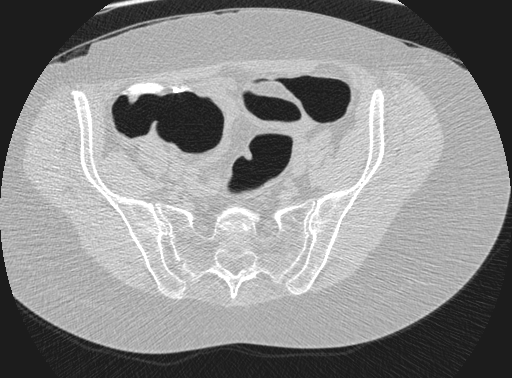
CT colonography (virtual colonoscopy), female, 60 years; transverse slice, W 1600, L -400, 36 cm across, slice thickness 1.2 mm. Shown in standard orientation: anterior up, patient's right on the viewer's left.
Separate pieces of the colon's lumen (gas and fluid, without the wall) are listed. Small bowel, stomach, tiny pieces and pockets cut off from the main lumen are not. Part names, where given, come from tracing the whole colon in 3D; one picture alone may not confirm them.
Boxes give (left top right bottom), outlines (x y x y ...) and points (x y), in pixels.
Patient prone (lying on the front): fluid settles along the anterior wall.
Height: about 6 cm below the top of the iliac crests. Colon lumen: 4 pieces.
Cecum, on the patient's right, at (112 83 223 152): 3.8 cm wide, about 10% fluid, tagged bright, near 500 HU, up to 10 mm deep, fluid at (123 83 190 96). Sigmoid colon, near the midline, at outline (266 134 290 138 291 146 287 163 280 172 259 185 246 189 233 189 229 185 234 174 234 163 241 157 250 161 253 158 250 143 255 137): 2.6 cm wide, gas-filled, no fluid. Sigmoid colon, near the midline, at (244 93 300 120): 1.5 cm wide, no fluid. Sigmoid colon near the descending colon, on the patient's left, at outline (304 76 334 79 346 84 349 90 349 100 340 117 322 122 314 119 306 111 301 100 277 80): 3.0 cm wide, gas-filled, no fluid.
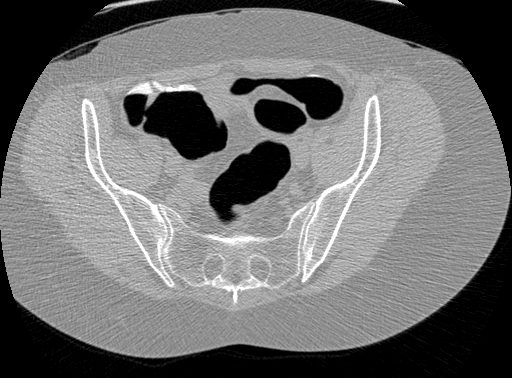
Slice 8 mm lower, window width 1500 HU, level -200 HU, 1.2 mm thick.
The open lumen of the colon shows in 4 places.
Cecum, on the patient's right, at outline (144 83 150 88 196 87 215 125 219 128 223 123 225 126 224 147 187 158 167 136 145 131 148 118 144 114 139 123 131 124 124 101 131 89): 3.7 cm wide, fluid fills about 10%, tagged (500 HU), fluid at (127 83 199 95). Sigmoid colon near the rectum, near the midline, at outline (265 142 283 145 287 149 288 169 274 188 248 203 232 204 227 211 233 216 221 218 210 201 213 184 236 158 248 155): 3.1 cm wide, filled with gas. Sigmoid colon near the descending colon, on the patient's left, at outline (302 78 325 79 339 87 342 97 338 108 324 118 314 118 307 111 303 101 278 85 268 82 239 94 231 91 235 82 240 79 255 81): 2.5 cm wide, no fluid. Sigmoid colon, near the midline, at (255 100 305 132): 2.1 cm wide, filled with gas.
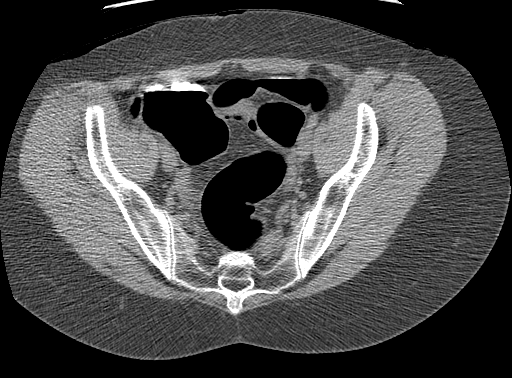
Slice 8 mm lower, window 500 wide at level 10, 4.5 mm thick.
The open lumen of the colon shows in 4 places.
Cecum, on the patient's right, at outline (185 82 204 89 203 101 227 131 223 149 195 163 184 160 174 143 150 125 143 115 150 95 146 91 148 87 157 84 170 87): 3.7 cm wide, fluid fills about 10%, tagged bright, near 610 HU, up to 9 mm deep, fluid at (146 82 204 94). Sigmoid colon near the rectum, near the midline, at outline (262 154 279 158 283 174 271 192 255 201 242 202 243 206 253 209 247 217 257 228 245 245 234 246 209 228 203 212 203 198 209 184 222 171 239 160): 3.0 cm wide, gas-filled, no fluid. Sigmoid colon, across the midline, at outline (234 80 245 82 313 80 321 87 323 98 321 104 315 107 312 100 302 103 277 90 257 85 250 94 235 101 225 104 217 103 214 97 216 92 223 85): 1.5 cm wide, gas only. Sigmoid colon, near the midline, at (259 104 303 145): 2.5 cm wide, gas only.